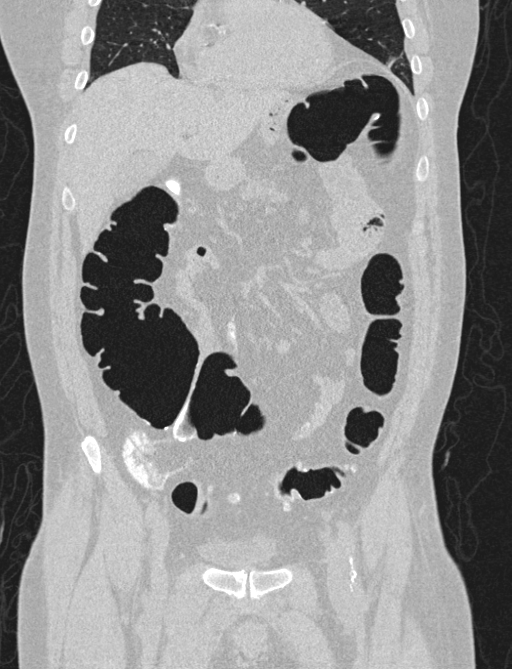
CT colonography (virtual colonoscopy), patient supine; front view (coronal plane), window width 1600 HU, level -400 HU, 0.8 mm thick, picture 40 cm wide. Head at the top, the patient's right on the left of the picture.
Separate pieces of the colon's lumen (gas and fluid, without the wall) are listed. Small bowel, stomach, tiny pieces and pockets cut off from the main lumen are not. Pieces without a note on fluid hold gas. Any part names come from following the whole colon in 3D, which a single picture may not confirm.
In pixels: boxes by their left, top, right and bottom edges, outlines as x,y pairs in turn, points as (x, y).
The open lumen of the colon shows in 8 places.
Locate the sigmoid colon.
On the patient's right, (l=172, t=483, r=196, b=512), 1.8 cm wide; on the patient's left, (l=281, t=468, r=339, b=499), 2.1 cm wide, gas-filled; some tagged residue lies along the wall.
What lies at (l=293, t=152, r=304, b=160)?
Transverse colon near the splenic flexure, 0.7 cm wide.
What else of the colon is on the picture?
Stretch from the ascending colon to the cecum, on the patient's right, outline (150,186,165,192,177,211,173,221,162,224,168,240,166,254,154,254,161,262,159,276,132,281,150,286,152,297,132,302,139,305,134,311,141,321,149,305,159,307,161,319,171,309,196,342,196,363,178,412,191,401,205,360,219,352,235,365,223,372,249,392,239,416,256,406,259,428,244,433,234,427,202,439,193,425,192,437,178,440,171,426,153,426,106,383,103,373,111,366,99,366,105,348,92,356,84,346,83,313,101,317,105,312,82,301,83,287,98,289,83,280,84,260,92,253,108,261,94,249,100,234,117,224,114,211), 6.5 cm wide, under 5% fluid, tagged bright, near 200 HU, fluid at (l=164, t=405, r=193, b=437).
Splenic flexure running into the transverse colon, on the patient's left, (l=288, t=76, r=398, b=161), 4.2 cm wide.
Junction of the sigmoid and descending colon, on the patient's left, (l=345, t=408, r=383, b=446), 2.4 cm wide.
Descending colon, on the patient's left, (l=361, t=254, r=402, b=314), 2.9 cm wide.
Descending colon near the sigmoid colon, on the patient's left, (l=361, t=319, r=401, b=393), 2.8 cm wide.